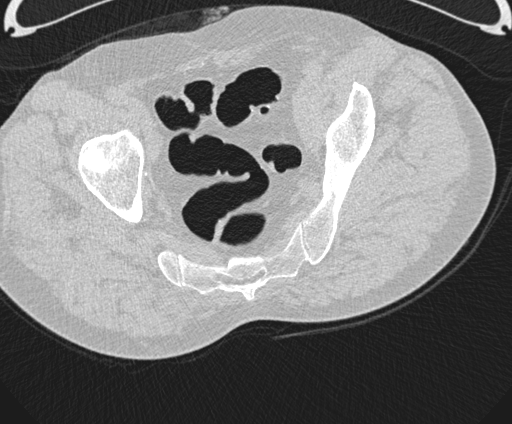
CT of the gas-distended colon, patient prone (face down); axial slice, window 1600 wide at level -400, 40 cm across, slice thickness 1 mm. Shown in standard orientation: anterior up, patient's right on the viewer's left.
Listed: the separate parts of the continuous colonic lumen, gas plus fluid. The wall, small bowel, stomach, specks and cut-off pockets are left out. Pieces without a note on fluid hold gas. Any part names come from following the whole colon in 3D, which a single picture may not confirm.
Pixels: a box is [left, top, right, bottom], an outline [x, y, x, y, ...], a point [x, y].
The slice lies about 12 cm below the top of the iliac crests. The open lumen of the colon shows in 4 places.
1. Sigmoid colon near the rectum, on the patient's right: outline [182, 134, 187, 135, 191, 144, 206, 135, 242, 149, 267, 177, 262, 193, 227, 209, 216, 220, 210, 240, 190, 229, 183, 208, 197, 192, 215, 184, 245, 182, 250, 172, 233, 175, 219, 168, 213, 174, 176, 170, 169, 158, 169, 148, 172, 139]; 2.7 cm wide.
2. Sigmoid colon, near the midline: outline [257, 68, 267, 68, 278, 77, 279, 91, 274, 95, 273, 100, 256, 105, 250, 103, 248, 114, 236, 124, 224, 124, 218, 117, 216, 108, 220, 95, 225, 91, 226, 86, 233, 83, 241, 74]; 2.7 cm wide.
3. Rectum near the sigmoid colon, near the midline: [221, 214, 264, 244]; 2.0 cm wide.
4. Sigmoid colon, near the midline: [263, 145, 300, 171]; 1.7 cm wide.